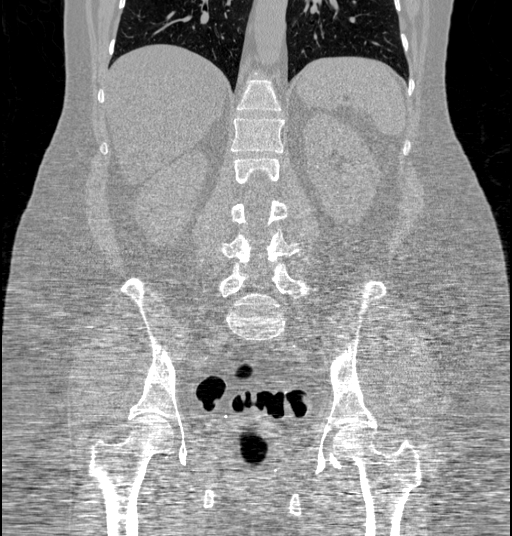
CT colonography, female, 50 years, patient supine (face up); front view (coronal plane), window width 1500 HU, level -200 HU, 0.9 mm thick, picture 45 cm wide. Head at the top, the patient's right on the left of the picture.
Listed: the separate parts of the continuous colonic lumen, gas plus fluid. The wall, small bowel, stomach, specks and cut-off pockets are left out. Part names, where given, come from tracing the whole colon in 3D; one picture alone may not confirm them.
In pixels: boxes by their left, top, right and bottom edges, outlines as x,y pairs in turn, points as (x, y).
Colon lumen: 6 pieces.
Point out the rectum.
Near the midline, (l=241, t=436, r=266, b=462), 1.9 cm wide, no fluid.
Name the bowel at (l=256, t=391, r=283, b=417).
Sigmoid colon, 1.4 cm wide, gas, with bright residue at its wall.
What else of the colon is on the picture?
Sigmoid colon, on the patient's right, outline (208,377,213,377,211,378,212,379,219,378,222,380,224,384,223,391,220,397,214,398,212,400,213,407,211,409,206,409,204,407,203,401,197,396,198,386,202,385,203,384,201,383), 1.8 cm wide, gas only.
Sigmoid colon, near the midline, (l=233, t=392, r=250, b=410), 0.8 cm wide, gas only.
Sigmoid colon, near the midline, (l=237, t=366, r=250, b=376), 0.5 cm wide, no fluid.
Sigmoid colon, on the patient's left, outline (294,390,300,390,303,393,300,393,299,395,300,401,304,405,305,410,302,415,298,416,296,416,295,411,292,408,291,403,286,395), 1.1 cm wide, gas only.